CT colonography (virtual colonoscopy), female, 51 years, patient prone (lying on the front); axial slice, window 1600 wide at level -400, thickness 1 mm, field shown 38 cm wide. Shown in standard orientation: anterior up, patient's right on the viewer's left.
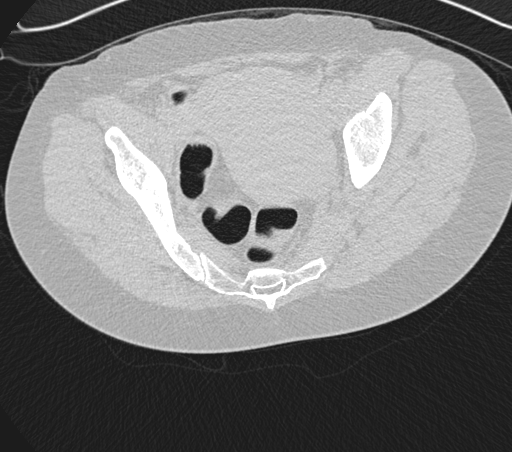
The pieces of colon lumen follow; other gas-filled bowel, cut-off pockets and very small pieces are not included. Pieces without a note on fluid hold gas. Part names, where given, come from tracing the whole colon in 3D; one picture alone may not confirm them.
In pixels: boxes by their left, top, right and bottom edges, outlines as x,y pairs in turn, points as (x, y).
Height: about 11 cm below the top of the iliac crests. Colon lumen: 4 pieces.
Sigmoid colon, on the patient's right, at (l=180, t=145, r=211, b=197): 1.9 cm wide. Sigmoid colon, near the midline, at (l=203, t=206, r=250, b=243): 2.1 cm wide. Sigmoid colon, near the midline, at (l=248, t=249, r=270, b=260): 0.8 cm wide. Sigmoid colon, near the midline, at (l=256, t=209, r=296, b=233): 1.4 cm wide.